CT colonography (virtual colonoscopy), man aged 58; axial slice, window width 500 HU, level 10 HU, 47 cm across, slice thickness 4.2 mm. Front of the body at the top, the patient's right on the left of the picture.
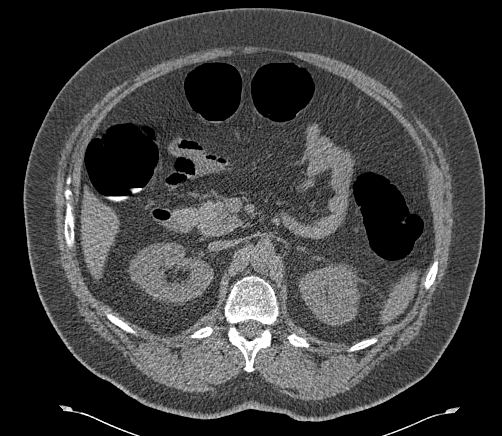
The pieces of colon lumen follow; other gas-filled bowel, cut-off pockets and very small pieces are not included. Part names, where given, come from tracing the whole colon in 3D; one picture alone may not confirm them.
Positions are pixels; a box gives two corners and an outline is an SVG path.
Patient supine (lying on the back): fluid settles along the posterior wall.
Height: about 12 cm above the iliac crests. Colon lumen: 4 pieces.
| Part | Side | Place | Width | Content |
| --- | --- | --- | --- | --- |
| ascending colon | on the patient's right | x1=86 y1=126 x2=157 y2=200 | 4.8 cm | fluid fills about 5%, tagged (420 HU), up to 6 mm deep, fluid at x1=132 y1=187 x2=140 y2=191 and x1=108 y1=195 x2=126 y2=200 |
| transverse colon | on the patient's right | x1=186 y1=64 x2=240 y2=119 | 4.6 cm | filled with gas |
| transverse colon | on the patient's left | x1=252 y1=64 x2=312 y2=120 | 4.6 cm | no fluid |
| descending colon | on the patient's left | outline M366 176L385 180L401 196L407 212L397 221L399 224L406 226L412 215L420 220L421 229L411 248L395 259L380 255L370 242L362 212L364 205L359 204L355 195L356 183Z | 3.7 cm | gas-filled, no fluid |